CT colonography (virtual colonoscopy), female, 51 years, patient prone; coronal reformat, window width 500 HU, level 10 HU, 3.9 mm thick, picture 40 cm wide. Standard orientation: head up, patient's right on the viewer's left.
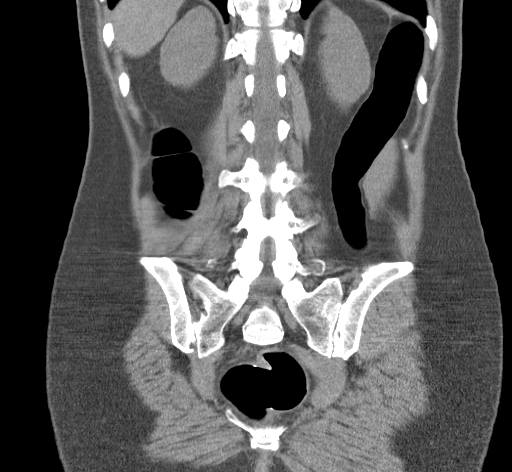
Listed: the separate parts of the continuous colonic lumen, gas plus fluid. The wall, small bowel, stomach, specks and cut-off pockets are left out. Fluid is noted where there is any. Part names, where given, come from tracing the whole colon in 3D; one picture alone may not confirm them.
In pixels: boxes by their left, top, right and bottom edges, outlines as x,y pairs in turn, points as (x, y).
The open lumen of the colon shows in 4 places.
1. Ascending colon near the right colic (hepatic) flexure, on the patient's right: (l=154, t=131, r=188, b=155); 1.7 cm wide.
2. Ascending colon near the right colic (hepatic) flexure, on the patient's right: (l=156, t=154, r=200, b=208); 3.2 cm wide.
3. Upper rectum or lowest sigmoid colon, near the midline: (l=223, t=354, r=304, b=415); 3.3 cm wide.
4. Descending colon near the left colic (splenic) flexure, on the patient's left: outline (404,25,420,34,419,61,411,77,403,116,355,182,363,212,363,232,361,241,354,242,345,232,336,203,337,156,345,135,374,90,377,65,389,34); 3.0 cm wide.